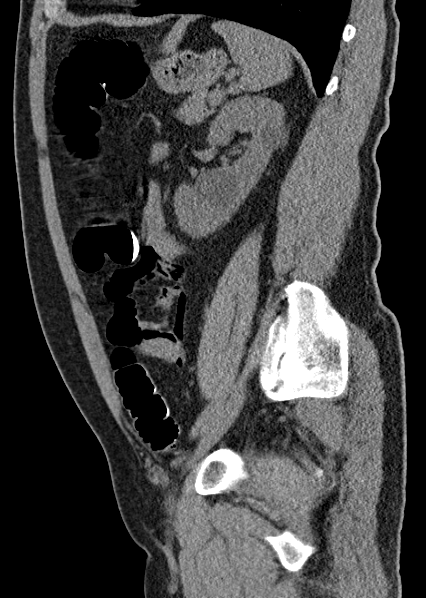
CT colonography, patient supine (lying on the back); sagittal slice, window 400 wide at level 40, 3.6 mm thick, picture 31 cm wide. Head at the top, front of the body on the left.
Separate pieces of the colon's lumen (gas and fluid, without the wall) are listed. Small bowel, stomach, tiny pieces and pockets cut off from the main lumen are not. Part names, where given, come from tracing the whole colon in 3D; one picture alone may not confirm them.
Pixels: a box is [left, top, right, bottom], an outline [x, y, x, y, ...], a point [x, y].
The plane lies 6 cm left of the midline. 4 separate pieces of colon lumen.
1. Transverse colon near the left colic (splenic) flexure: outline [103, 41, 114, 50, 118, 49, 116, 43, 121, 43, 134, 52, 144, 74, 139, 85, 122, 97, 110, 93, 106, 81, 97, 81, 103, 100, 98, 105, 86, 105, 96, 118, 89, 146, 74, 147, 69, 136, 78, 133, 75, 130, 66, 133, 68, 127, 60, 126, 56, 117, 60, 114, 55, 110, 57, 88, 64, 88, 58, 84, 59, 73, 65, 60, 76, 61, 72, 53, 84, 43, 95, 42, 100, 46]; 2.8 cm wide; no fluid.
2. Transverse colon: [74, 227, 138, 271]; 2.2 cm wide; 5% of it is fluid, contrast-tagged, about 990 HU, up to 6 mm deep, fluid at [131, 235, 138, 258].
3. Sigmoid colon: [113, 351, 132, 366]; 1.0 cm wide; gas-filled, no fluid.
4. Sigmoid colon: outline [136, 365, 144, 372, 143, 377, 152, 386, 148, 397, 153, 398, 157, 395, 164, 406, 165, 412, 159, 421, 162, 423, 170, 419, 172, 426, 177, 430, 176, 436, 159, 448, 155, 447, 151, 440, 147, 441, 141, 434, 142, 431, 137, 428, 136, 422, 140, 415, 133, 414, 132, 409, 127, 407, 116, 379, 119, 371]; 2.0 cm wide; gas only.